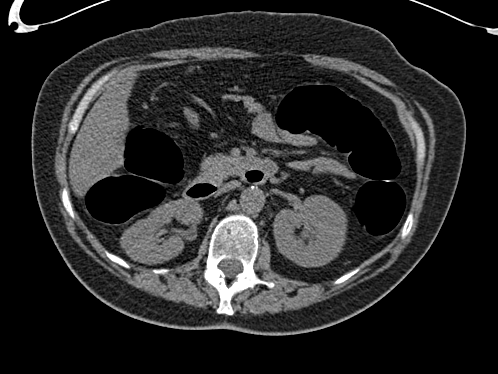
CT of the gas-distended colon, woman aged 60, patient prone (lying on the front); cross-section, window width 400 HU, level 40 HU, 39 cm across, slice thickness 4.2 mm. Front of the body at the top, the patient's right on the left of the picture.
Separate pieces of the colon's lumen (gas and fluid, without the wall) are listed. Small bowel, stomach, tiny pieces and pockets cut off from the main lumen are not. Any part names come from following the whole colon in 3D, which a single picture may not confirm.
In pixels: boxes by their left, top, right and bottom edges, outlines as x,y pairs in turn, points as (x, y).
Height: about 11 cm above the top of the iliac crests. 4 separate pieces of colon lumen.
Hepatic flexure running into the ascending colon, on the patient's right, at (l=86, t=177, r=161, b=222): 3.4 cm wide, gas only. Transverse colon running into the hepatic flexure, on the patient's right, at (l=125, t=129, r=182, b=181): 3.5 cm wide, gas-filled, no fluid. Transverse colon, on the patient's left, at outline (305,87,332,87,368,110,391,141,393,159,399,165,397,173,385,178,364,175,349,160,353,148,341,150,337,143,330,143,307,127,296,132,284,126,279,119,283,103,295,90): 3.7 cm wide, gas-filled, no fluid. Descending colon, on the patient's left, at (l=358, t=182, r=404, b=233): 3.3 cm wide, no fluid.